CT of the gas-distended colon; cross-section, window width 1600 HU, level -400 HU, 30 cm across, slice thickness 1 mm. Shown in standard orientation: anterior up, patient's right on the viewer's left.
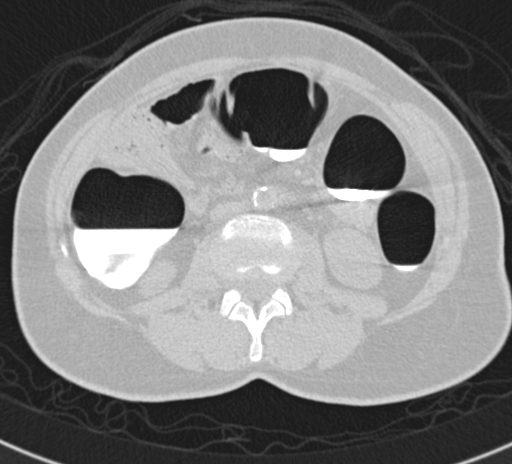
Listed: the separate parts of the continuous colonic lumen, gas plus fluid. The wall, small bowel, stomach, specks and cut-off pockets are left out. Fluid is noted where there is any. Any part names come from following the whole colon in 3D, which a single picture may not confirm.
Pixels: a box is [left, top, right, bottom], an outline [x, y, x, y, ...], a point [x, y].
Patient supine (face up): fluid settles along the back wall.
Height: about 5 cm above the top of the iliac crests. The open lumen of the colon shows in 4 places.
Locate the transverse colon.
Near the midline, [220, 69, 326, 160], 4.2 cm wide, fluid fills about 5%, contrast-tagged, about 990 HU, up to 9 mm deep, fluid at [255, 146, 305, 160]; on the patient's left, [324, 116, 404, 200], 4.3 cm wide, about 10% fluid, tagged (1700 HU), up to 9 mm deep, fluid at [328, 186, 386, 200].
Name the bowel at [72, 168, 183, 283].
Ascending colon near the right colic (hepatic) flexure, 4.7 cm wide, about 40% fluid, tagged bright, near 850 HU, up to 35 mm deep, fluid at [77, 225, 177, 283].
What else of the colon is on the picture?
Descending colon, on the patient's left, [378, 192, 434, 270], 3.2 cm wide, 5% of it is fluid, tagged (430 HU), up to 5 mm deep, fluid at [394, 263, 417, 270].